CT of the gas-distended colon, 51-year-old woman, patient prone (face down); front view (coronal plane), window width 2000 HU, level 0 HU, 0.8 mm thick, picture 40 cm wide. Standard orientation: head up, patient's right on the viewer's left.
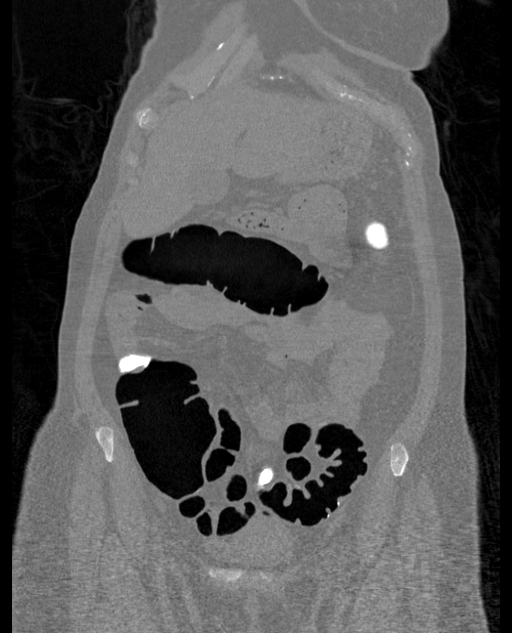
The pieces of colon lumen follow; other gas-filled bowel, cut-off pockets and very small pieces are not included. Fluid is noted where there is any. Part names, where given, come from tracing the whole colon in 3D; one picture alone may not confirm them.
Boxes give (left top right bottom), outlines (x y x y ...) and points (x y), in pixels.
4 separate pieces of colon lumen.
| Part | Side | Place | Width | Content |
| --- | --- | --- | --- | --- |
| cecum near the ascending colon | on the patient's right | (116 354 215 498) | 5.7 cm | about 5% fluid, contrast-tagged, about 2040 HU, fluid at (118 354 150 372) |
| transverse colon running into the hepatic flexure | across the midline | outline (190 225 211 227 218 237 230 231 270 241 316 267 316 281 323 278 327 284 325 292 315 302 295 310 289 302 284 314 273 313 273 306 267 313 249 307 245 301 241 303 240 299 230 299 224 294 226 285 219 290 208 279 205 284 164 282 125 267 123 253 133 241 151 239 149 248 154 249 157 237 169 234 172 239 180 228) | 5.1 cm | a trace of fluid |
| sigmoid colon | on the patient's left | outline (334 424 361 441 356 450 365 453 361 460 366 464 363 474 349 484 350 491 336 497 335 508 326 506 325 517 303 524 299 517 292 521 263 503 260 496 276 483 284 484 282 505 287 507 294 490 308 500 306 483 314 480 322 488 321 474 334 476 327 469 343 463 335 459 342 450 337 447 322 456 316 441 322 428) | 1.9 cm | gas, with bright residue at its wall |
| transverse colon | on the patient's left | (366 222 387 248) | 1.6 cm | fluid-filled, almost no gas, tagged (1110 HU) |